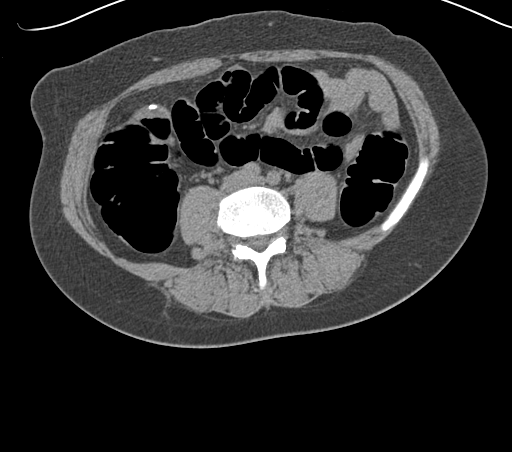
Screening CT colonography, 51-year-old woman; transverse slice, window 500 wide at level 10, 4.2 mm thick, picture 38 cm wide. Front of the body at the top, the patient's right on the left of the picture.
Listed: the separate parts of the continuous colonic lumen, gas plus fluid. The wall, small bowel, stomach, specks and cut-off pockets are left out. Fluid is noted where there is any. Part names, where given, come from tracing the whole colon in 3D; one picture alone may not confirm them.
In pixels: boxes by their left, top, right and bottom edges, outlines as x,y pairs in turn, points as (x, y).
Patient prone: fluid settles along the anterior wall.
Height: at the top of the iliac crests. 3 separate pieces of colon lumen.
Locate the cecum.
Cecum near the ascending colon, on the patient's right, (l=92, t=127, r=177, b=251), 4.0 cm wide; on the patient's right, outline (149,105,158,107,164,114,165,120,168,123,168,132,164,137,156,134,141,120,136,120,138,112,143,107), 1.6 cm wide, 55% of it is fluid, untagged (40 HU), up to 13 mm deep, fluid at (l=136, t=105, r=165, b=121).
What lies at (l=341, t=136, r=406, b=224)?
Sigmoid-descending junction, 2.9 cm wide.